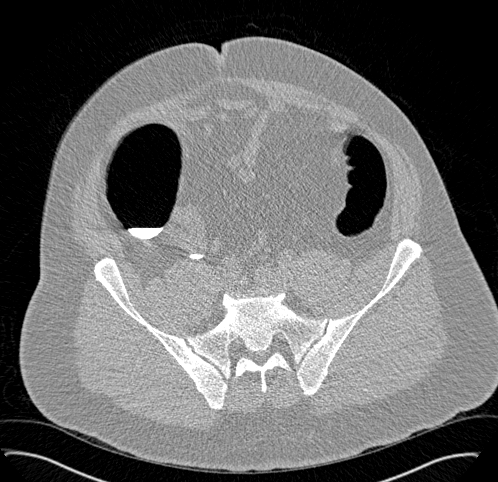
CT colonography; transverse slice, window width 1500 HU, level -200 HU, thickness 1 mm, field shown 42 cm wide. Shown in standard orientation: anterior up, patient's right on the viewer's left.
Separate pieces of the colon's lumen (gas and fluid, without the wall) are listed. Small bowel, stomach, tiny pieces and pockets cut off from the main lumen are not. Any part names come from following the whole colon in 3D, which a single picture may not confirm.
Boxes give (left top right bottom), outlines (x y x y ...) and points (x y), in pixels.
Position: supine (lying on the back), as the fluid layers on the posterior side.
Level: about 5 cm below the top of the iliac crests. The open lumen of the colon shows in 2 places.
1. Cecum, on the patient's right: (107 124 180 238); 5.8 cm wide; 5% of it is fluid, tagged (2700 HU), up to 11 mm deep, fluid at (129 226 161 238).
2. Sigmoid colon, on the patient's left: outline (355 136 364 138 378 151 384 168 385 191 382 205 371 225 354 234 345 235 339 230 337 220 346 207 347 194 353 187 348 175 355 166 349 163 351 157 346 152); 2.9 cm wide; no fluid.